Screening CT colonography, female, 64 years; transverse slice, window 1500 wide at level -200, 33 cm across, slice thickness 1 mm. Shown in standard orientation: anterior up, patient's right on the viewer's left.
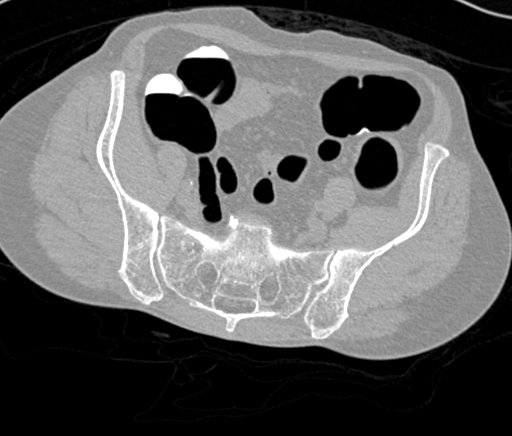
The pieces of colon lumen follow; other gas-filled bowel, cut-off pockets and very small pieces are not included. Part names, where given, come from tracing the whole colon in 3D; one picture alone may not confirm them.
Positions are pixels; a box gives two corners and an outline is an SVG path.
Patient prone (lying on the front): fluid settles along the front wall.
Height: about 5 cm below the top of the iliac crests. 6 separate pieces of colon lumen.
1. Cecum, on the patient's right: x1=145 y1=74 x2=215 y2=152; 3.1 cm wide; 20% of it is fluid, tagged (980 HU), up to 15 mm deep, fluid at x1=145 y1=74 x2=185 y2=97.
2. Transverse colon, on the patient's right: x1=177 y1=47 x2=234 y2=103; 2.7 cm wide; about 20% fluid, contrast-tagged, about 1250 HU, up to 9 mm deep, fluid at x1=185 y1=47 x2=228 y2=60.
3. Sigmoid colon, near the midline: x1=254 y1=179 x2=273 y2=202; 1.1 cm wide; gas only.
4. Sigmoid colon, near the midline: x1=278 y1=156 x2=305 y2=180; 1.4 cm wide; gas-filled, no fluid.
5. Transverse colon, on the patient's left: x1=321 y1=75 x2=419 y2=136; 3.4 cm wide; gas, with bright residue at its wall.
6. Sigmoid-descending junction, on the patient's left: x1=355 y1=138 x2=396 y2=187; 2.5 cm wide; filled with gas.